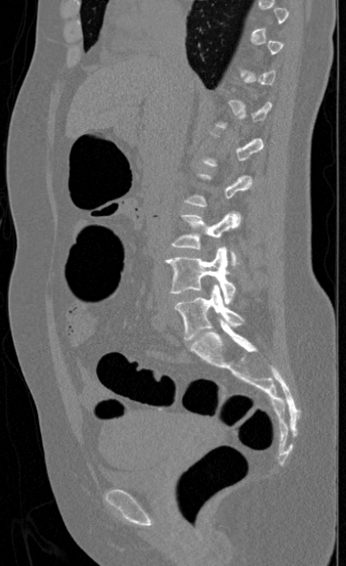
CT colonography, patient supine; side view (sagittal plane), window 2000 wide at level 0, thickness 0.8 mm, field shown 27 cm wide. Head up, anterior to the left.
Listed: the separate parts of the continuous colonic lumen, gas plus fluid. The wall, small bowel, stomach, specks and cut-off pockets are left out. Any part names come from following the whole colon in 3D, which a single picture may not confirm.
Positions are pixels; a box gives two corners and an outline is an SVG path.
The plane lies 2 cm right of the midline. The open lumen of the colon shows in 8 places.
| Part | Place | Width | Content |
| --- | --- | --- | --- |
| cecum | x1=65 y1=225 x2=123 y2=301 | 4.2 cm | gas only |
| transverse colon | x1=69 y1=135 x2=131 y2=209 | 4.6 cm | gas-filled, no fluid |
| sigmoid colon | x1=95 y1=399 x2=123 y2=418 | 1.4 cm | no fluid |
| sigmoid colon | outline M109 353H119L129 363L136 362L137 372L148 369L156 382H160L163 376L168 377L174 386L171 403L166 405L142 402L117 393L104 385L98 377L97 366L101 358Z | 2.6 cm | gas only |
| rectum | outline M221 446L230 447L243 456L246 472L239 480L210 495L191 522L180 508V479L206 454Z | 3.0 cm | no fluid |
| sigmoid colon | x1=183 y1=380 x2=217 y2=415 | 2.4 cm | filled with gas |
| upper rectum or lowest sigmoid colon | x1=221 y1=396 x2=251 y2=425 | 1.7 cm | gas only |
| upper rectum or lowest sigmoid colon | x1=239 y1=410 x2=271 y2=448 | 2.3 cm | filled with gas |